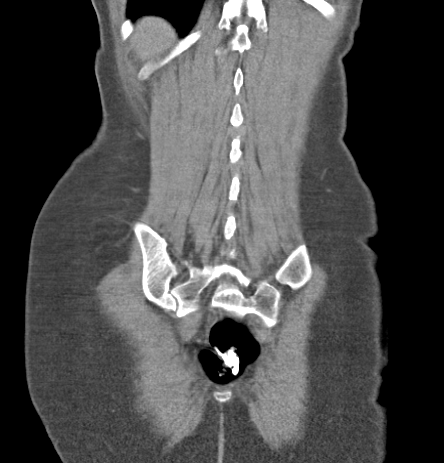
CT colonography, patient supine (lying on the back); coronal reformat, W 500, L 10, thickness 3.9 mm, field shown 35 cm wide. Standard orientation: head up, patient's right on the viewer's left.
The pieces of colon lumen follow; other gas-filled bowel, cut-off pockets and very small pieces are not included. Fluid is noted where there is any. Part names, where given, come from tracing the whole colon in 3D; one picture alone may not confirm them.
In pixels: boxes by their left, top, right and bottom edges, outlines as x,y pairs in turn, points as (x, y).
Colon lumen: one piece.
Rectosigmoid region, near the midline, at outline (232,327,241,330,248,336,257,349,252,358,243,364,237,374,219,376,222,380,217,380,207,369,203,355,205,353,211,354,221,362,223,355,219,349,213,346,211,335,217,328): 2.5 cm wide, part gas, part fluid.